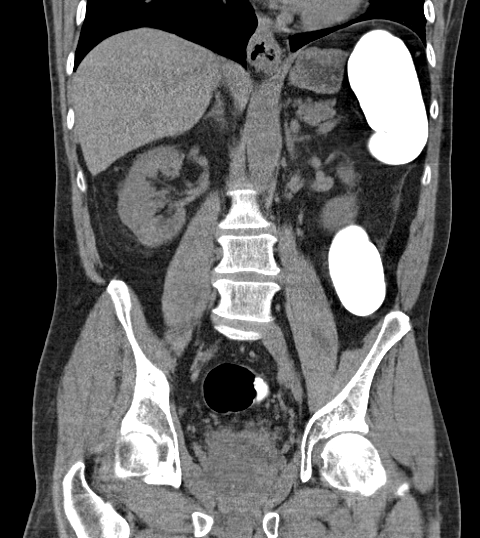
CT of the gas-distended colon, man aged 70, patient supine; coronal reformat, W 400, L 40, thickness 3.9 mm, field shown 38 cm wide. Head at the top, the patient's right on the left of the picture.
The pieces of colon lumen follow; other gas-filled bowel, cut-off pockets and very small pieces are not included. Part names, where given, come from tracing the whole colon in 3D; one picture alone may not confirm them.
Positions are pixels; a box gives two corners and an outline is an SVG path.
3 separate pieces of colon lumen.
1. Loop of colon, near the midline: x1=205 y1=365 x2=253 y2=411; 3.3 cm wide; gas-filled; some tagged residue lies along the wall.
2. Loop of colon, on the patient's left: x1=329 y1=227 x2=384 y2=314; 3.9 cm wide; filled with fluid, tagged (1020 HU).
3. Loop of colon, on the patient's left: x1=348 y1=32 x2=426 y2=163; 5.0 cm wide; filled with fluid, contrast-tagged, about 1000 HU.